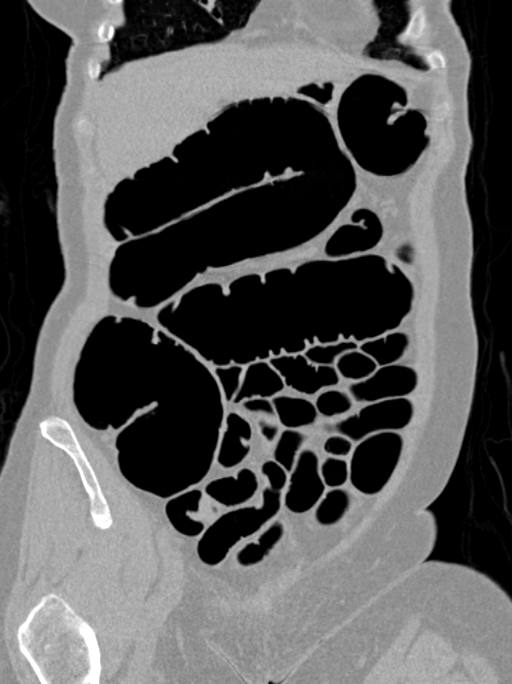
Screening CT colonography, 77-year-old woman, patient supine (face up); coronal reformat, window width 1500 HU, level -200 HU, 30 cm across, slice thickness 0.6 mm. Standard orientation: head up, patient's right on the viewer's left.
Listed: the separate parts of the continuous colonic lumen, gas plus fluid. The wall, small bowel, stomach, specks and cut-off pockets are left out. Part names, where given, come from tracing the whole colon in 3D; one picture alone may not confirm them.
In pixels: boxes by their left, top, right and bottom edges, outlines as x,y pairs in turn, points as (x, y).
Colon lumen: 6 pieces.
Cecum near the ascending colon, on the patient's right, at (l=74, t=317, r=222, b=496): 4.8 cm wide, filled with gas. Transverse colon running into the hepatic flexure, across the midline, at outline (264,98,271,104,274,98,285,104,305,101,325,117,354,175,345,204,306,241,206,265,154,305,114,293,110,270,122,244,155,235,243,191,305,174,291,166,276,175,266,170,259,181,231,187,151,230,133,234,121,226,122,239,109,230,105,206,119,183,165,157,177,164,177,145,198,131,208,135,208,123,231,106): 4.2 cm wide, gas only. Transverse colon, on the patient's left, at outline (366,255,382,258,391,274,395,273,395,266,411,288,407,312,395,327,377,335,357,339,353,333,345,338,339,332,336,339,324,342,313,335,312,342,302,340,304,346,300,350,287,351,281,346,277,354,269,349,266,357,256,355,245,362,230,358,226,364,216,364,171,332,158,317,169,304,173,313,184,295,203,285,219,285,221,293,228,296,230,285,241,277,255,274,265,284,266,274,274,270,287,269,294,274,305,263,347,261): 4.4 cm wide, gas-filled, no fluid. Sigmoid colon, on the patient's left, at (l=317, t=490, r=346, b=522): 1.2 cm wide, gas-filled, no fluid. Transverse colon near the left colic (splenic) flexure, on the patient's left, at (l=338, t=75, r=427, b=175): 2.9 cm wide, filled with gas. Sigmoid colon, on the patient's left, at (l=351, t=433, r=400, b=492): 2.4 cm wide, gas only.